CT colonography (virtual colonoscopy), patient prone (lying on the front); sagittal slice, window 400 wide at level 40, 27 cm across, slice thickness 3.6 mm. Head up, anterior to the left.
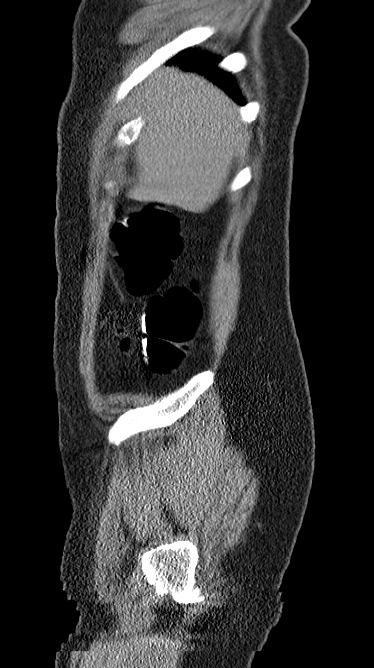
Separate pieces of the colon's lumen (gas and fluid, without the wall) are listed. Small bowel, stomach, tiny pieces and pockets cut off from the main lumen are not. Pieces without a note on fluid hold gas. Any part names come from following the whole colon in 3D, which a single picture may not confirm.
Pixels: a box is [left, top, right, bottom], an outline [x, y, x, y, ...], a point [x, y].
The plane lies 13 cm right of the midline. Colon lumen: 3 pieces.
1. Transverse colon: [114, 210, 179, 292]; 3.3 cm wide.
2. Cecum: [142, 289, 198, 340]; 2.9 cm wide; 5% of it is fluid, tagged bright, near 500 HU, up to 4 mm deep, fluid at [142, 315, 147, 331].
3. Cecum: [143, 339, 181, 365]; 1.5 cm wide; fluid fills about 10%, tagged (640 HU), up to 4 mm deep, fluid at [143, 340, 148, 355].